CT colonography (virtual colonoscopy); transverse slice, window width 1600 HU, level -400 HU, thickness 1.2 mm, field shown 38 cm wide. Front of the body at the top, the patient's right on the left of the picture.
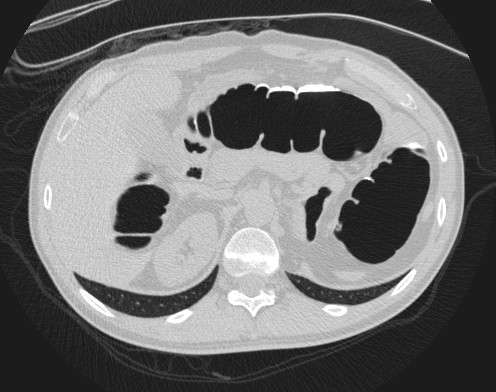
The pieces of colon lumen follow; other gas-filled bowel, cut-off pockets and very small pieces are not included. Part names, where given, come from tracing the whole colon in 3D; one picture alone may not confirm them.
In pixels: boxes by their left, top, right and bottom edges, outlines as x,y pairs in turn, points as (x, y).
The fluid lies against the front wall of the bowel, so the patient is prone.
Height: about 16 cm above the top of the iliac crests. 5 separate pieces of colon lumen.
Right colic (hepatic) flexure, on the patient's right, at (l=115, t=185, r=168, b=232): 3.2 cm wide, gas-filled, no fluid. Right colic (hepatic) flexure, on the patient's right, at (l=117, t=236, r=149, b=247): 0.9 cm wide, gas-filled, no fluid. Transverse colon, on the patient's right, at (l=197, t=113, r=210, b=136): 0.8 cm wide, filled with gas. Transverse colon near the left colic (splenic) flexure, on the patient's left, at (l=210, t=84, r=381, b=160): 4.0 cm wide, about 5% fluid, tagged bright, near 1280 HU, up to 8 mm deep, fluid at (l=270, t=85, r=338, b=94). Descending colon, on the patient's left, at outline (398,148,408,149,427,162,428,187,404,242,382,261,364,261,335,233,342,230,341,209,349,200,355,205,359,203,352,196,357,184,362,180,374,183,372,172,382,162,391,164,388,157): 4.5 cm wide, gas, with bright residue at its wall.